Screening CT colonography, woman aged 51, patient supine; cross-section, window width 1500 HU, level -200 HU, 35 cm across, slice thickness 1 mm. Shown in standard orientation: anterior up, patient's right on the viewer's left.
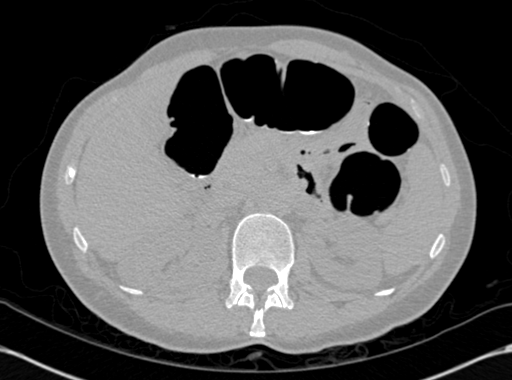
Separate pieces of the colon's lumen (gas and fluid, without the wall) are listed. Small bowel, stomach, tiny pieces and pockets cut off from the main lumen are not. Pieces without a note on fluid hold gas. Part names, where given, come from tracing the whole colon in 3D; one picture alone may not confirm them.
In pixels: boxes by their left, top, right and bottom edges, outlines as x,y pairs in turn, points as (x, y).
The slice lies about 10 cm above the top of the iliac crests. The open lumen of the colon shows in 4 places.
Hepatic flexure, on the patient's right, at (l=165, t=66, r=232, b=175): 3.7 cm wide. Transverse colon, near the midline, at (l=221, t=55, r=353, b=134): 4.4 cm wide, under 5% fluid, tagged bright, near 350 HU, up to 4 mm deep, fluid at (l=290, t=129, r=319, b=134). Descending colon, on the patient's left, at (l=330, t=152, r=400, b=215): 3.3 cm wide. Splenic flexure, on the patient's left, at (l=369, t=103, r=417, b=155): 3.1 cm wide.